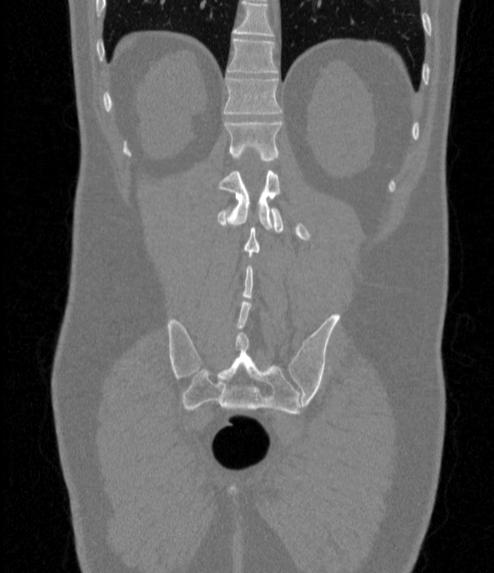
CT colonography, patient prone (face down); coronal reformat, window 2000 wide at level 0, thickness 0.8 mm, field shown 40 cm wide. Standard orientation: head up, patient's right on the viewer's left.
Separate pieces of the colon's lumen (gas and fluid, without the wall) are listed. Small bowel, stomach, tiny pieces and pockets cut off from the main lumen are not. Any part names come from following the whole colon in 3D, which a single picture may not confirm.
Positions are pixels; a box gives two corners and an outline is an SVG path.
The open lumen of the colon shows in one place.
1. Rectum near the sigmoid colon, near the midline: x1=213 y1=417 x2=268 y2=468; 3.5 cm wide; no fluid.